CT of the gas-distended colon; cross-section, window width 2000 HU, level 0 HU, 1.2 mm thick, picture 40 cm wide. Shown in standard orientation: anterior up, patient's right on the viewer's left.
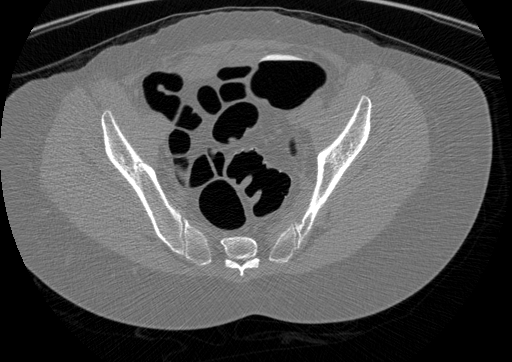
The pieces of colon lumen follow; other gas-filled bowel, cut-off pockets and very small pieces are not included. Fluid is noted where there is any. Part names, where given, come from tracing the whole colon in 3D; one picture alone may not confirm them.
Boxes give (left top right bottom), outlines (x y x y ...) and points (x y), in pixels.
The fluid lies against the anterior wall of the bowel, so the patient is prone (lying on the front).
Height: about 9 cm below the top of the iliac crests. Colon lumen: 4 pieces.
1. Rectosigmoid region: (199 180 244 229); 3.0 cm wide.
2. Sigmoid colon, near the midline: outline (243 102 249 103 255 107 257 112 255 122 251 126 246 126 239 138 232 135 226 139 226 142 217 140 213 135 213 129 219 117 229 107); 2.1 cm wide.
3. Sigmoid colon, near the midline: outline (251 151 262 157 261 164 265 165 266 169 274 169 289 178 287 192 278 207 262 215 256 215 253 209 262 196 262 189 258 188 251 196 245 191 253 180 252 174 247 174 239 183 236 182 235 177 227 174 228 166 235 155); 2.1 cm wide.
4. Sigmoid colon, near the midline: (251 55 325 108); 4.0 cm wide; about 5% fluid, tagged (770 HU), up to 5 mm deep, fluid at (262 55 300 61).